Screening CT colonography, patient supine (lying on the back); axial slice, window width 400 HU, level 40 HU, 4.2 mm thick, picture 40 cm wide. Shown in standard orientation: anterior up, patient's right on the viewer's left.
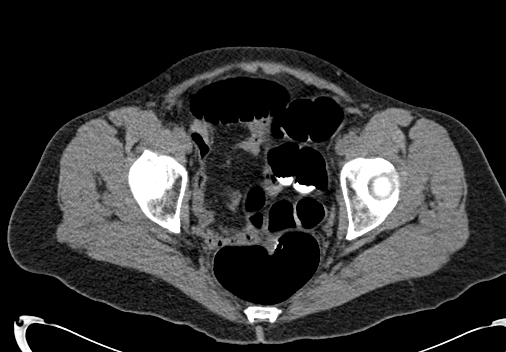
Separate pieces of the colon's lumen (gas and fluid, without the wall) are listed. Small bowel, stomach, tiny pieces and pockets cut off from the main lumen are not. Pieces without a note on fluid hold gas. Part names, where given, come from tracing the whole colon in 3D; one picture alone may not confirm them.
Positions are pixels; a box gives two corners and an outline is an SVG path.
Height: about 13 cm below the top of the iliac crests. The open lumen of the colon shows in 7 places.
| Part | Side | Place | Width | Content |
| --- | --- | --- | --- | --- |
| transverse colon | near the midline | x1=195 y1=80 x2=284 y2=121 | 2.6 cm | gas |
| sigmoid colon near the rectum | across the midline | x1=215 y1=235 x2=318 y2=303 | 3.7 cm | gas |
| sigmoid colon | near the midline | x1=248 y1=193 x2=262 y2=208 | 0.9 cm | gas |
| sigmoid colon | on the patient's left | x1=270 y1=144 x2=325 y2=186 | 2.3 cm | gas-filled; some tagged residue lies along the wall |
| sigmoid colon | near the midline | x1=271 y1=204 x2=292 y2=225 | 1.5 cm | gas |
| sigmoid colon | on the patient's left | x1=277 y1=99 x2=340 y2=140 | 2.6 cm | gas |
| sigmoid colon | on the patient's left | x1=297 y1=200 x2=322 y2=225 | 1.7 cm | gas |